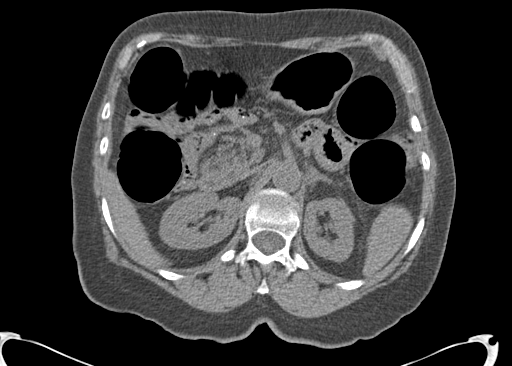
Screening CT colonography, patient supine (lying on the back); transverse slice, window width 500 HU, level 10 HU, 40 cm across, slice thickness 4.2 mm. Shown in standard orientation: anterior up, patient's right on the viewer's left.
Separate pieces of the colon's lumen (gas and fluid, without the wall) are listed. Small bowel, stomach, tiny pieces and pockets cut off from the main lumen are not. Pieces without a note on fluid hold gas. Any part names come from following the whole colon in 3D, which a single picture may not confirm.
Positions are pixels; a box gives two corners and an outline is an SVG path.
Height: about 10 cm above the top of the iliac crests. 5 separate pieces of colon lumen.
1. Colonic loop, on the patient's right: x1=118 y1=131 x2=180 y2=201; 4.4 cm wide.
2. Colonic loop, on the patient's right: x1=132 y1=48 x2=183 y2=111; 3.2 cm wide.
3. Colonic loop, on the patient's right: outline M205 75L211 76L218 81L224 80L229 82L233 87L230 100L223 101L219 99L216 96L215 89L211 85L202 104L199 105L194 100L193 107L190 111L187 112L183 110L181 108L182 100L194 79Z; 1.5 cm wide.
4. Colonic loop, on the patient's left: x1=338 y1=78 x2=394 y2=137; 4.1 cm wide.
5. Colonic loop, on the patient's left: x1=351 y1=141 x2=403 y2=202; 3.9 cm wide.